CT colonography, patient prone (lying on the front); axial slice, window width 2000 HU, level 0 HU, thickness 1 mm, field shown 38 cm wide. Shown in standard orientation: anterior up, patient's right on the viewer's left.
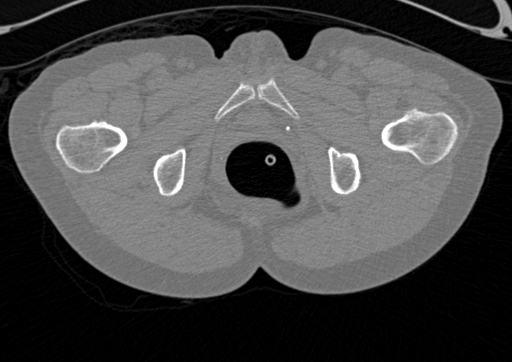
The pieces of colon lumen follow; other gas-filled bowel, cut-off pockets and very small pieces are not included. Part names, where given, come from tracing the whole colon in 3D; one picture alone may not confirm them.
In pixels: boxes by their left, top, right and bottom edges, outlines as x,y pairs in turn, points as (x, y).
The slice lies about 15 cm below the top of the iliac crests. One piece of colon lumen.
Rectum, near the midline, at (l=226, t=142, r=298, b=205): 4.0 cm wide, filled with gas.